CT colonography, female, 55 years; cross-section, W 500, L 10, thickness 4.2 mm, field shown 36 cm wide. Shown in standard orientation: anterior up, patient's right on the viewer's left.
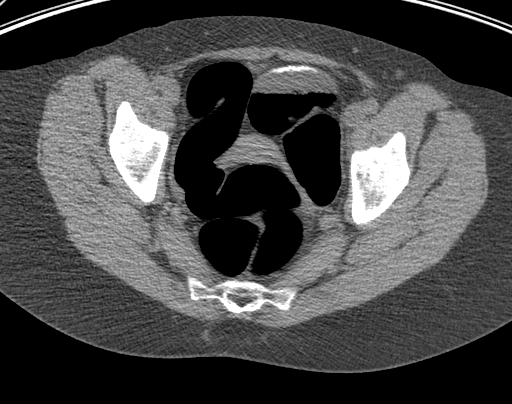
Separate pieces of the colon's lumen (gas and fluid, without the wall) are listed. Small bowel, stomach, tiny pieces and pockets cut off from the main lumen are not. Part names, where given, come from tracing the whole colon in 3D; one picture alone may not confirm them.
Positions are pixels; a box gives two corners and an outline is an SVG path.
The fluid lies against the anterior wall of the bowel, so the patient is prone.
Height: about 10 cm below the iliac crests. Colon lumen: 5 pieces.
Colonic loop, on the patient's right, at outline M219 64L243 67L249 74L250 85L232 139L210 162L222 174L213 196L221 195L234 173L267 168L290 185L296 197L293 203L261 201L249 212L207 217L196 214L189 206L187 189L177 179L178 151L185 137L216 117L228 101L225 95H219L207 109L195 112L189 105V89L200 71Z: 2.6 cm wide, no fluid. Colonic loop, near the midline, at x1=201 y1=219 x2=253 y2=274: 3.1 cm wide, gas only. Colonic loop, near the midline, at outline M287 64H302L323 71L333 82L337 96L333 100L326 99L325 103L311 98L312 102L305 112L299 114L293 111L283 117L282 122L287 125L279 131L258 129L249 114L251 101L256 97L254 88L268 71Z: 3.4 cm wide, 60% of it is fluid, untagged (20 HU), up to 26 mm deep, fluid at x1=254 y1=64 x2=337 y2=100. Colonic loop, near the midline, at x1=258 y1=213 x2=299 y2=268: 2.2 cm wide, filled with gas. Colonic loop, on the patient's left, at x1=285 y1=116 x2=339 y2=204: 3.5 cm wide, no fluid.
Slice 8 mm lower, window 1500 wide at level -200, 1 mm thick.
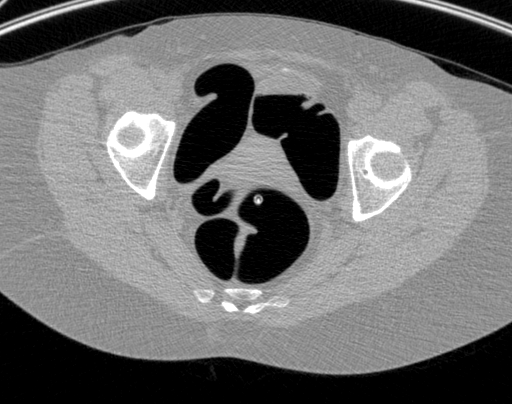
5 separate pieces of colon lumen.
Colonic loop, on the patient's right, at outline M225 64L245 70L253 83L244 129L234 146L197 177L179 181L174 168L185 130L218 97L213 91L198 94L197 79Z: 3.4 cm wide, gas-filled, no fluid. Colonic loop, on the patient's right, at outline M213 180L218 182V187L211 197V201L216 202L224 194L229 195V200L226 206L218 212L204 214L199 212L195 207L193 203V196L194 194L198 193L197 190L205 186L206 183Z: 1.3 cm wide, gas only. Colonic loop at x1=195 y1=219 x2=237 y2=279: 2.6 cm wide, gas only. Colonic loop, near the midline, at x1=238 y1=190 x2=308 y2=282: 3.5 cm wide, gas only. Colonic loop, on the patient's left, at outline M285 68L302 69L316 83L311 100L305 103L303 99L299 106L307 110L319 104L323 108L315 114H330L337 124V179L328 197H313L305 189L282 146L281 141L288 137L286 131L274 137L255 129L257 87L264 78Z: 3.8 cm wide, fluid fills about 20%, untagged (10 HU), up to 25 mm deep, fluid at x1=256 y1=68 x2=317 y2=103.
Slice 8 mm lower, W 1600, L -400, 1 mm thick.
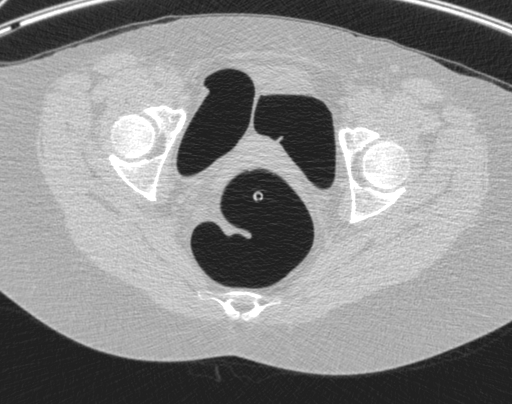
3 separate pieces of colon lumen.
Colonic loop, on the patient's right, at outline M229 69L245 74L252 83L247 126L234 145L208 165L190 174L181 173L177 164L179 148L210 93L206 78Z: 3.5 cm wide, gas only. Colonic loop, across the midline, at x1=191 y1=171 x2=313 y2=287: 4.2 cm wide, filled with gas. Colonic loop, on the patient's left, at outline M289 75L300 78L330 114L334 169L329 186L321 187L308 178L280 142L283 135L273 138L255 128L258 102L261 96H267L262 94L264 87Z: 4.0 cm wide, 15% of it is fluid, untagged (0 HU), up to 16 mm deep, fluid at x1=262 y1=75 x2=313 y2=97.